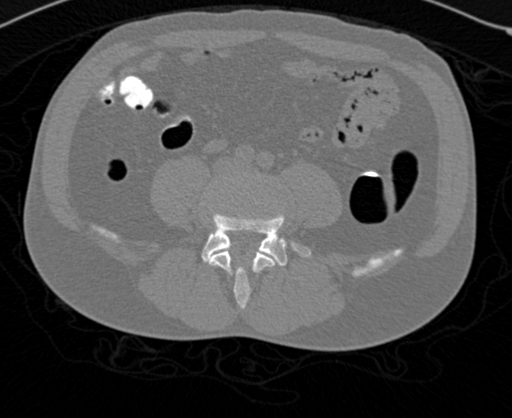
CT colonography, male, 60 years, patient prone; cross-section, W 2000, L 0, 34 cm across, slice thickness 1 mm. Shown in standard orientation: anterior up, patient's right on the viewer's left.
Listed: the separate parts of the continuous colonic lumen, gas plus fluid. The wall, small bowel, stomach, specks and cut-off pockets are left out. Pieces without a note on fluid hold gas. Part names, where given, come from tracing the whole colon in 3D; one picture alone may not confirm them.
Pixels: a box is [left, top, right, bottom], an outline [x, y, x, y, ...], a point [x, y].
Height: at the iliac crests. The open lumen of the colon shows in 2 places.
1. Descending colon, on the patient's left: [350, 171, 385, 222]; 2.1 cm wide; fluid fills about 5%, contrast-tagged, about 1320 HU, up to 5 mm deep, fluid at [361, 171, 378, 177].
2. Descending colon, on the patient's left: [392, 152, 416, 210]; 1.6 cm wide.